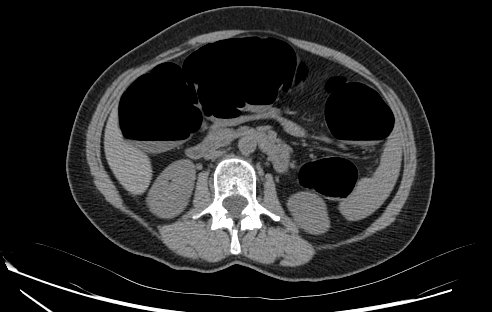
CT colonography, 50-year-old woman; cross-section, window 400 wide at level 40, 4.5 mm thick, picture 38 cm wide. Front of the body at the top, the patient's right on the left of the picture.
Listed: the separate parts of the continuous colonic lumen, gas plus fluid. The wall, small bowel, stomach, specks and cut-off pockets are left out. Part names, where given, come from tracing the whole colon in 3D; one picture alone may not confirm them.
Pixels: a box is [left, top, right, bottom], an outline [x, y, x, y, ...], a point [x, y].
The fluid lies against the posterior wall of the bowel, so the patient is supine (face up).
The slice lies about 8 cm above the top of the iliac crests. 4 separate pieces of colon lumen.
1. Ascending colon near the right colic (hepatic) flexure, on the patient's right: [120, 64, 200, 150]; 4.5 cm wide; fluid fills about 5%, untagged (20 HU), up to 9 mm deep, fluid at [142, 139, 179, 150].
2. Transverse colon running into the right colic (hepatic) flexure, across the midline: [184, 38, 294, 116]; 4.7 cm wide; gas-filled, no fluid.
3. Descending colon, on the patient's left: [300, 158, 356, 196]; 2.8 cm wide; gas only.
4. Transverse colon, on the patient's left: [326, 83, 392, 147]; 4.6 cm wide; about 10% fluid, untagged (0 HU), up to 8 mm deep, fluid at [338, 138, 381, 147].
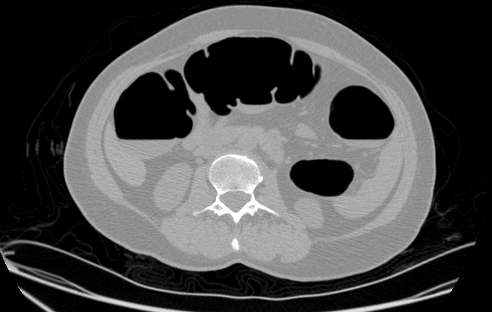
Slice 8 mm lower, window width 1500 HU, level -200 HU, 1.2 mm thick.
4 separate pieces of colon lumen.
1. Ascending colon near the right colic (hepatic) flexure, on the patient's right: [114, 70, 194, 151]; 5.2 cm wide; fluid fills about 15%, untagged (10 HU), up to 12 mm deep, fluid at [117, 137, 184, 151].
2. Transverse colon running into the right colic (hepatic) flexure, across the midline: [184, 37, 319, 114]; 4.8 cm wide; gas-filled, no fluid.
3. Descending colon, on the patient's left: [290, 160, 352, 195]; 2.8 cm wide; gas-filled, no fluid.
4. Transverse colon, on the patient's left: [329, 86, 393, 149]; 4.2 cm wide; fluid fills about 10%, untagged (10 HU), up to 10 mm deep, fluid at [345, 137, 386, 149].
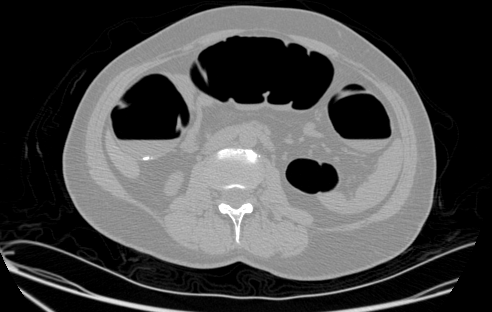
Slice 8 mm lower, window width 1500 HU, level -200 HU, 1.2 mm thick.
4 separate pieces of colon lumen.
1. Ascending colon near the right colic (hepatic) flexure, on the patient's right: [111, 74, 188, 162]; 4.4 cm wide; about 25% fluid, untagged (30 HU), up to 21 mm deep, fluid at [114, 136, 178, 162].
2. Transverse colon running into the right colic (hepatic) flexure, near the midline: [191, 36, 333, 108]; 4.9 cm wide; gas-filled, no fluid.
3. Descending colon, on the patient's left: [286, 159, 337, 193]; 2.5 cm wide; no fluid.
4. Transverse colon, on the patient's left: [328, 94, 390, 151]; 4.0 cm wide; fluid fills about 20%, untagged (10 HU), up to 12 mm deep, fluid at [343, 136, 390, 151].